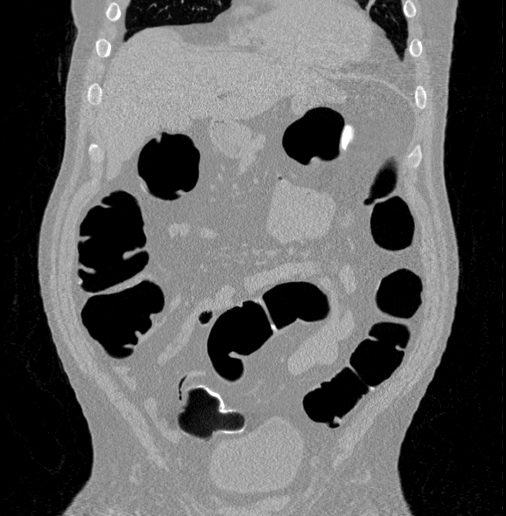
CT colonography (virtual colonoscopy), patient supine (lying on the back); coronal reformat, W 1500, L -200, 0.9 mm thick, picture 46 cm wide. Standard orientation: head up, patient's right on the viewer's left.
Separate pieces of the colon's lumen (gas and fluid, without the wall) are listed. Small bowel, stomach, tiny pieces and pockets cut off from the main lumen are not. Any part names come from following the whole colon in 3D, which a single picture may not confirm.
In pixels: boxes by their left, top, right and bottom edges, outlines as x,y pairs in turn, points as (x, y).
11 separate pieces of colon lumen.
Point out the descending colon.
On the patient's left, outline (387,168,391,169,395,174,395,181,392,188,385,195,376,197,371,202,365,203,365,201,372,195,371,189,378,175,381,171), 1.7 cm wide, no fluid; on the patient's left, (l=371, t=196, r=413, b=250), 3.8 cm wide, gas only.
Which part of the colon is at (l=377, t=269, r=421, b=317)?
Sigmoid-descending junction, 3.8 cm wide, filled with gas.
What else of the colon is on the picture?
Ascending colon near the cecum, on the patient's right, (l=78, t=191, r=147, b=291), 4.2 cm wide, no fluid.
Cecum, on the patient's right, outline (143,281,158,286,163,297,162,307,158,312,149,313,150,326,144,333,137,329,134,331,135,344,122,345,131,352,121,357,114,356,89,333,83,323,82,310,93,296,122,292), 4.6 cm wide, no fluid.
Transverse colon running into the hepatic flexure, on the patient's right, (l=138, t=133, r=199, b=199), 4.6 cm wide, gas-filled, no fluid.
Sigmoid colon, on the patient's right, outline (196,386,206,387,217,395,222,402,222,410,234,410,243,416,242,429,230,433,212,431,204,438,184,432,179,424,179,416,189,405,191,388), 3.4 cm wide, gas-filled; some tagged residue lies along the wall.
Sigmoid colon, near the midline, outline (247,301,261,307,272,333,250,353,232,350,227,354,230,358,238,359,242,366,239,376,231,380,219,374,214,367,208,353,208,339,212,327,223,313,236,306,242,307), 4.2 cm wide, gas-filled; some tagged residue lies along the wall.
Sigmoid colon, on the patient's left, (l=263, t=282, r=328, b=327), 3.4 cm wide, filled with gas.
Transverse colon, on the patient's left, (l=283, t=107, r=343, b=164), 4.0 cm wide, gas-filled; some tagged residue lies along the wall.
Sigmoid colon, on the patient's left, outline (381,323,399,324,408,332,405,346,394,346,403,352,399,364,382,381,367,384,366,392,344,414,334,415,332,422,337,426,313,420,304,408,304,397,320,389,323,382,330,382,345,368,360,379,350,363,351,356,362,341,379,340,369,333,372,327), 3.7 cm wide, gas-filled, no fluid.